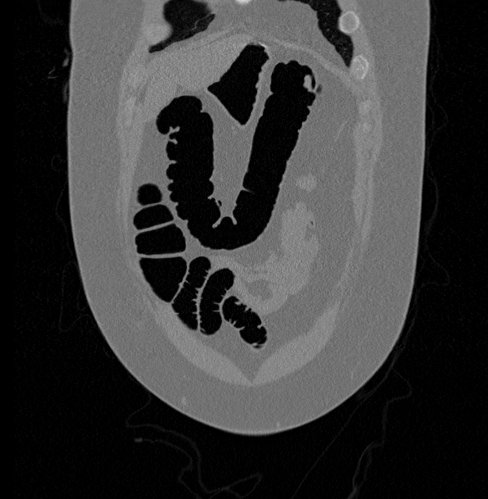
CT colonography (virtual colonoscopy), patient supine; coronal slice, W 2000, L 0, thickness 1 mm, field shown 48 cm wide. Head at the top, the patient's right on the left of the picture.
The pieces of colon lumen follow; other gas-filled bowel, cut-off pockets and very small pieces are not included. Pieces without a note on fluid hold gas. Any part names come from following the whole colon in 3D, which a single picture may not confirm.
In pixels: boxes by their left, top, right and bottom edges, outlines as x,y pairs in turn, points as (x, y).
5 separate pieces of colon lumen.
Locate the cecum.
Cecum near the ascending colon, on the patient's right, (l=134, t=205, r=172, b=228), 1.9 cm wide; on the patient's right, (l=136, t=225, r=184, b=254), 2.6 cm wide; on the patient's right, (l=140, t=257, r=186, b=301), 3.2 cm wide.
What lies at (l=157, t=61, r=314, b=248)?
Transverse colon running into the hepatic flexure, 4.0 cm wide.
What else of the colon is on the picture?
Ascending colon near the cecum, on the patient's right, (l=138, t=184, r=160, b=204), 1.8 cm wide.